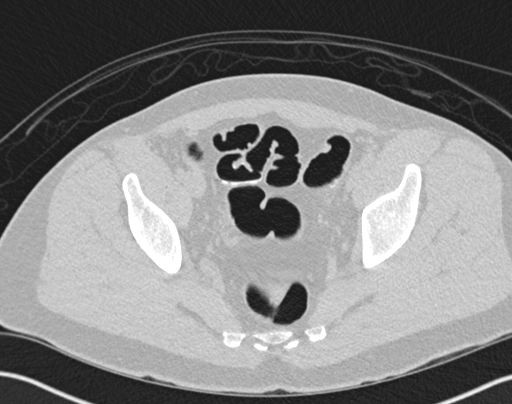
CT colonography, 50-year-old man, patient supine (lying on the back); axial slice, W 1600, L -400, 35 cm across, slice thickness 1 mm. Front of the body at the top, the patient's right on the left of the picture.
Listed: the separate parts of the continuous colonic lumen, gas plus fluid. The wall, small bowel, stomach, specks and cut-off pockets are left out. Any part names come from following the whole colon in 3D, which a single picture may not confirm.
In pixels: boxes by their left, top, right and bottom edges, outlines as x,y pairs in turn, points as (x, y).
Height: about 11 cm below the top of the iliac crests. 4 separate pieces of colon lumen.
1. Sigmoid colon, near the midline: (l=229, t=187, r=299, b=236); 2.2 cm wide; gas only.
2. Rectosigmoid region, near the midline: outline (251,288,255,290,259,294,259,296,265,300,268,306,271,307,271,311,267,315,256,311,249,304,247,292); 1.0 cm wide; gas-filled, no fluid.
3. Rectum: outline (293,284,299,284,304,288,306,293,305,308,299,317,290,322,275,322,274,317,278,312,279,306); 1.6 cm wide; no fluid.
4. Sigmoid colon, on the patient's left: outline (335,136,344,138,349,144,347,155,341,164,339,173,320,185,308,185,304,181,306,170,313,159,331,150,332,145,328,140); 1.8 cm wide; filled with gas.
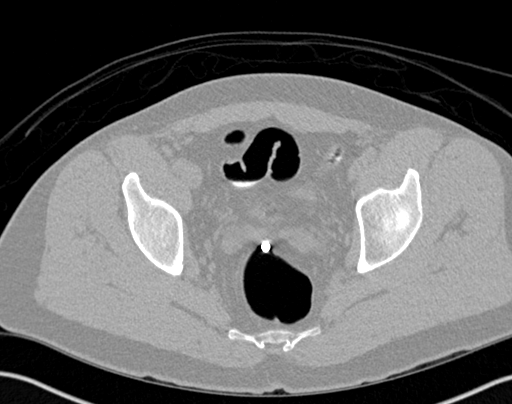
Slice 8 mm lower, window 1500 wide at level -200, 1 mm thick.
The open lumen of the colon shows in one place.
1. Rectum: (l=244, t=245, r=311, b=322); 3.8 cm wide; gas, with bright residue at its wall.
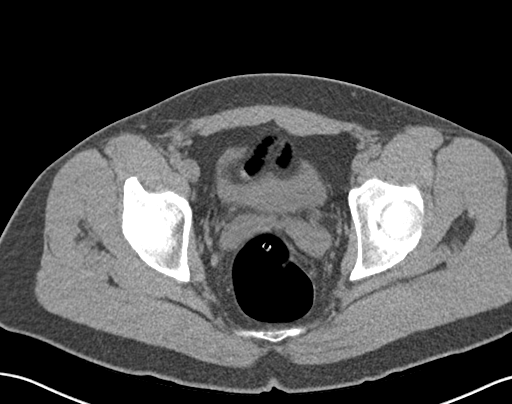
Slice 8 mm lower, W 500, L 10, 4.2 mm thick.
One piece of colon lumen.
1. Rectum, near the midline: (l=234, t=237, r=311, b=319); 3.7 cm wide; gas only.